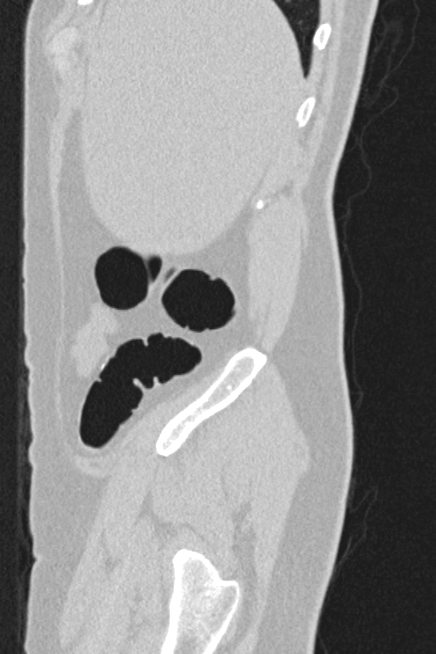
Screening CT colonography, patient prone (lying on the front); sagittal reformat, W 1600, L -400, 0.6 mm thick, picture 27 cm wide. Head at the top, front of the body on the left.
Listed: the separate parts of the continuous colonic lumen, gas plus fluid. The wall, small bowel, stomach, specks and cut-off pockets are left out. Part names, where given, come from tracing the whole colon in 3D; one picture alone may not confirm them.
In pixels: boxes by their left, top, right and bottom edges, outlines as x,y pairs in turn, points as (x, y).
The plane lies 12 cm left of the midline. Colon lumen: 3 pieces.
1. Loop of colon: outline (159,333,163,338,182,339,196,347,199,361,188,371,173,374,163,382,153,376,150,387,133,377,132,384,141,391,136,407,130,409,130,415,105,443,85,443,81,421,92,385,102,381,100,375,119,347,132,339,141,339,146,347,150,336); 2.7 cm wide; no fluid.
2. Loop of colon: (l=96, t=248, r=160, b=309); 3.1 cm wide; no fluid.
3. Loop of colon: (l=162, t=269, r=233, b=330); 3.1 cm wide; filled with gas.